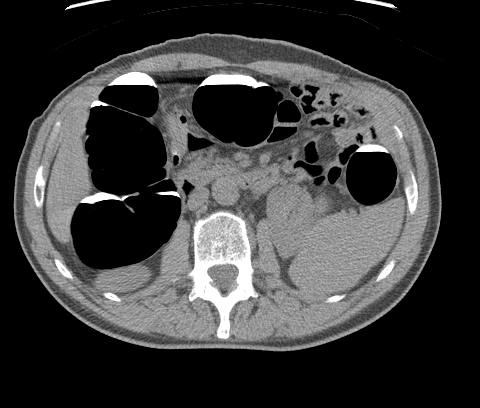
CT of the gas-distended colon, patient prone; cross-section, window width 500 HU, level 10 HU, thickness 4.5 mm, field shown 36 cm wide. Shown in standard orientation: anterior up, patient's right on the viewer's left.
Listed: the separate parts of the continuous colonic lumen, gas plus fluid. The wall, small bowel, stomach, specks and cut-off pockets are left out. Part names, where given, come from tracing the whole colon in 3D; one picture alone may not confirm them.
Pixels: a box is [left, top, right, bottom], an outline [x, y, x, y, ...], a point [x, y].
Height: about 6 cm above the iliac crests. Colon lumen: 4 pieces.
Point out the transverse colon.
Stretch from the transverse colon to the ascending colon, on the patient's right, [72, 107, 179, 267], 4.5 cm wide, under 5% fluid, contrast-tagged, about 1040 HU, fluid at [82, 193, 116, 206]; on the patient's right, [100, 72, 157, 115], 2.9 cm wide, 30% of it is fluid, tagged bright, near 1160 HU, up to 12 mm deep, fluid at [108, 72, 154, 87]; near the midline, [194, 75, 275, 145], 4.6 cm wide, fluid fills about 15%, contrast-tagged, about 1080 HU, up to 11 mm deep, fluid at [200, 75, 266, 89].
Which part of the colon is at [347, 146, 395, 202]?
Descending colon, 3.5 cm wide, fluid fills about 10%, tagged (1100 HU), up to 7 mm deep, fluid at [357, 146, 387, 155].
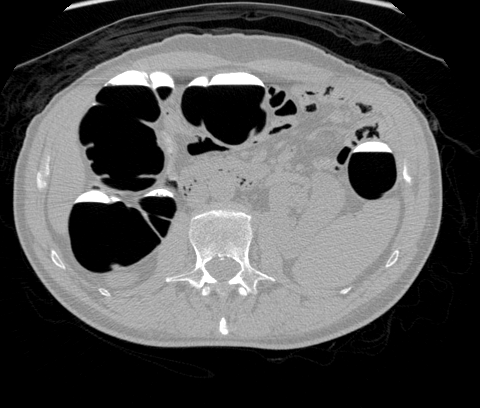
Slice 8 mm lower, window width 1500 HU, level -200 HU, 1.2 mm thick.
Colon lumen: 5 pieces.
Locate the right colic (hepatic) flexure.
Right colic (hepatic) flexure running into the ascending colon, on the patient's right, [69, 191, 159, 271], 4.9 cm wide, about 10% fluid, tagged (1140 HU), up to 10 mm deep, fluid at [75, 191, 118, 204]; on the patient's right, outline [146, 197, 164, 197, 171, 198, 173, 200, 175, 210, 171, 217, 159, 214, 155, 215, 160, 219, 169, 221, 166, 232, 163, 236, 151, 222, 149, 217, 150, 213, 145, 210, 140, 203, 141, 200], 1.3 cm wide, gas, with bright residue at its wall.
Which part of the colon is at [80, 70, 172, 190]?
Transverse colon near the right colic (hepatic) flexure, 4.5 cm wide, about 10% fluid, tagged (1100 HU), up to 15 mm deep, fluid at [104, 70, 172, 89].
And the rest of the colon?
Transverse colon, near the midline, [182, 73, 265, 144], 4.4 cm wide, 15% of it is fluid, contrast-tagged, about 1060 HU, up to 12 mm deep, fluid at [188, 73, 262, 88].
Descending colon, on the patient's left, [348, 142, 395, 198], 3.5 cm wide, about 15% fluid, tagged (1150 HU), up to 9 mm deep, fluid at [354, 142, 391, 153].
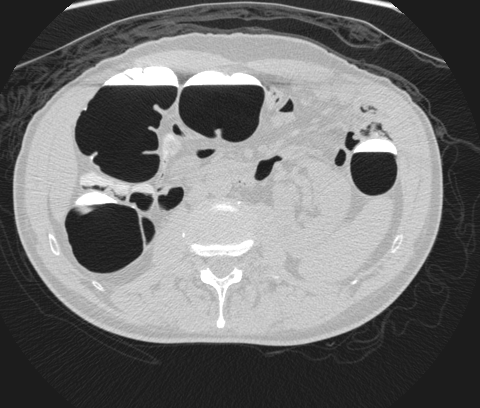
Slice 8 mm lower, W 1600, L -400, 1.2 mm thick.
Colon lumen: 5 pieces.
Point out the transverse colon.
On the patient's right, [76, 66, 178, 181], 4.7 cm wide, fluid fills about 15%, contrast-tagged, about 1040 HU, up to 17 mm deep, fluid at [104, 66, 178, 88]; near the midline, [179, 71, 263, 141], 4.2 cm wide, about 20% fluid, tagged bright, near 970 HU, up to 13 mm deep, fluid at [184, 71, 259, 87].
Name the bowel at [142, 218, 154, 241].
Right colic (hepatic) flexure, 0.7 cm wide, filled with gas.
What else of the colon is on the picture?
Right colic (hepatic) flexure running into the ascending colon, on the patient's right, [65, 192, 142, 272], 4.7 cm wide, 10% of it is fluid, contrast-tagged, about 1110 HU, up to 11 mm deep, fluid at [76, 192, 115, 206].
Descending colon, on the patient's left, [351, 139, 396, 194], 3.3 cm wide, 20% of it is fluid, tagged (1140 HU), up to 13 mm deep, fluid at [355, 139, 395, 155].